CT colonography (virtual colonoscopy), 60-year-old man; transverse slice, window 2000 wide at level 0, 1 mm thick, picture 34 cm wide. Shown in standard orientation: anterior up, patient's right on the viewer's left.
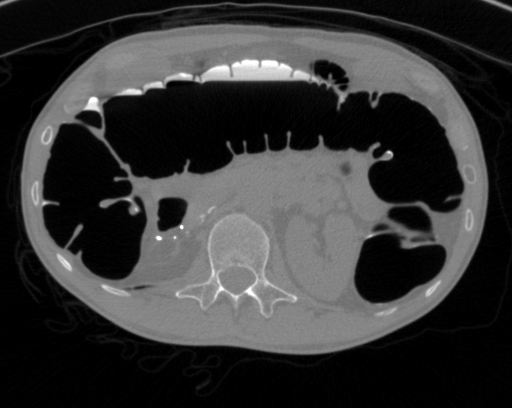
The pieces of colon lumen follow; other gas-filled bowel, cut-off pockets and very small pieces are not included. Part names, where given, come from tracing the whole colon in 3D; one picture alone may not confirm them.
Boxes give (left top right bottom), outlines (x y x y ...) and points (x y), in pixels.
The fluid lies against the anterior wall of the bowel, so the patient is prone.
The slice lies about 11 cm above the top of the iliac crests. Colon lumen: 5 pieces.
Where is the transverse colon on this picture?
Stretch from the transverse colon to the ascending colon, on the patient's right, outline (64 124 84 127 126 173 115 175 112 180 128 181 129 193 103 198 97 205 106 209 124 201 128 203 127 212 135 216 142 211 135 199 141 202 145 223 138 257 123 277 95 273 84 263 80 248 75 253 69 248 84 227 81 222 63 246 46 226 44 207 60 203 44 197 44 178 52 147), 4.5 cm wide, gas-filled; some tagged residue lies along the wall; on the patient's right, outline (92 96 96 97 98 100 98 115 100 118 99 127 87 123 80 118 76 117 81 113 88 99), 1.2 cm wide, 45% of it is fluid, tagged bright, near 790 HU, up to 12 mm deep, fluid at (82 96 99 113); across the midline, outline (246 58 274 60 315 77 317 87 324 85 336 96 337 111 357 93 368 95 372 109 391 93 423 106 444 130 454 156 462 190 443 201 459 200 457 205 442 211 420 199 380 197 369 171 394 153 388 148 375 157 379 141 365 150 336 149 319 134 315 146 298 149 290 146 287 130 284 147 271 149 265 132 261 151 248 152 243 139 243 151 236 153 226 140 232 155 218 168 194 172 187 158 180 172 150 177 134 174 105 137 104 104 115 93 178 73 201 76), 5.8 cm wide, 10% of it is fluid, tagged (630 HU), fluid at outline (246 58 284 63 293 69 304 71 318 81 316 85 303 82 218 82 198 85 193 81 175 80 169 81 165 89 150 89 139 96 114 94 128 88 140 89 147 83 161 81 178 73 201 76 212 67 228 65).
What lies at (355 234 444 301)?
Descending colon, 3.8 cm wide, gas-filled, no fluid.
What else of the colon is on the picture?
Descending colon, on the patient's left, (389 207 429 230), 1.4 cm wide, gas-filled, no fluid.